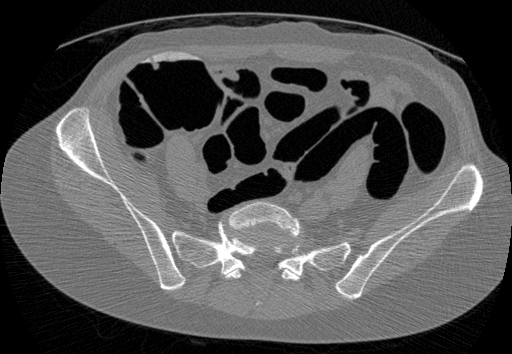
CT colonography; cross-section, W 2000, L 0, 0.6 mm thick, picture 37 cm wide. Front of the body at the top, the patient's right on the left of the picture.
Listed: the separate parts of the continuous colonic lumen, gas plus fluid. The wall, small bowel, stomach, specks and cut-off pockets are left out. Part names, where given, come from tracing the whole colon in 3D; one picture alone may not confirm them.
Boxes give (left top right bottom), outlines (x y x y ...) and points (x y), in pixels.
Position: prone (lying on the front), as the fluid layers on the front side.
The slice lies about 3 cm below the top of the iliac crests. The open lumen of the colon shows in 3 places.
1. Cecum near the ascending colon, on the patient's right: outline (123 82 135 93 139 106 160 128 162 138 158 143 140 147 126 142 128 140 119 120 122 107 120 88); 2.3 cm wide; filled with gas.
2. Cecum, on the patient's right: (127 53 222 130); 4.8 cm wide; about 5% fluid, contrast-tagged, about 370 HU, up to 7 mm deep, fluid at (158 53 198 62) and (144 57 153 65).
3. Sigmoid-descending junction, on the patient's left: (402 103 444 171); 2.6 cm wide; filled with gas.